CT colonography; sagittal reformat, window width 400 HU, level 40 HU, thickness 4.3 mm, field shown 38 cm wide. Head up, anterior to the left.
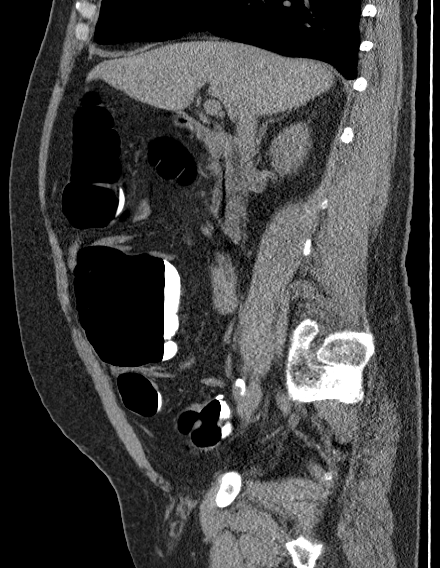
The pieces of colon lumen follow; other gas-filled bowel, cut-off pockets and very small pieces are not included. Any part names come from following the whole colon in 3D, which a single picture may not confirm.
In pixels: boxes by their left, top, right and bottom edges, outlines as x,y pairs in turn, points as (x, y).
The fluid lies against the back wall of the bowel, so the patient is supine (face up).
The plane lies 5 cm right of the midline. 8 separate pieces of colon lumen.
1. Loop of colon: (l=63, t=183, r=113, b=226); 3.4 cm wide; gas only.
2. Loop of colon: (l=73, t=107, r=118, b=181); 3.5 cm wide; filled with gas.
3. Loop of colon: (l=75, t=248, r=179, b=365); 7.3 cm wide; fluid fills about 15%, contrast-tagged, about 980 HU, up to 16 mm deep, fluid at (l=161, t=261, r=179, b=359).
4. Loop of colon: (l=118, t=374, r=156, b=413); 2.6 cm wide; gas, with bright residue at its wall.
5. Loop of colon: (l=150, t=141, r=186, b=175); 1.9 cm wide; gas only.
6. Loop of colon: (l=180, t=412, r=196, b=429); 0.9 cm wide; gas-filled, no fluid.
7. Loop of colon: (l=182, t=169, r=191, b=180); 0.6 cm wide; gas-filled, no fluid.
8. Loop of colon: outline (215,400,222,401,226,404,229,417,226,420,221,421,218,420,217,416,215,416,213,419,214,425,218,429,226,428,227,431,223,435,219,435,214,442,207,445,201,445,192,437,198,433,204,425,200,413); 1.6 cm wide; 25% of it is fluid, tagged (870 HU), up to 12 mm deep, fluid at (l=216, t=401, r=229, b=421) and (l=219, t=428, r=227, b=435).